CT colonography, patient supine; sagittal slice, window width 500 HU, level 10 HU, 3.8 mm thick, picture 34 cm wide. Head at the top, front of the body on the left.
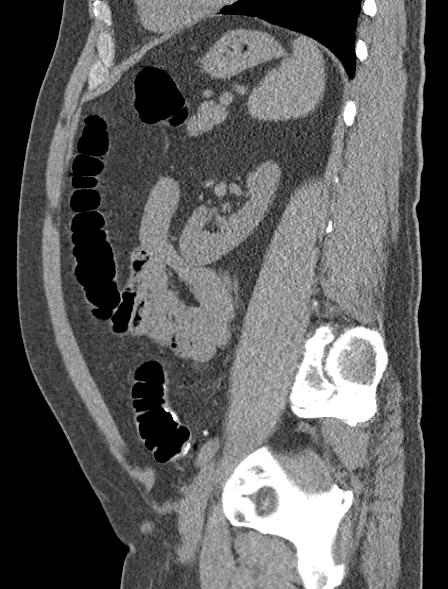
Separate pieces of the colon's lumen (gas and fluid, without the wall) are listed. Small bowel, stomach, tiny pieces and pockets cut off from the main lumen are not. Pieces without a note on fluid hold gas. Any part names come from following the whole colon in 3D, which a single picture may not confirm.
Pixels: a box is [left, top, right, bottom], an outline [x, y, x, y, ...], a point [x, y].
The plane lies 5 cm left of the midline. The open lumen of the colon shows in 11 places.
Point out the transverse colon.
[71, 190, 98, 211], 1.4 cm wide; [73, 178, 95, 186], 0.6 cm wide; [73, 213, 102, 230], 1.2 cm wide; [73, 232, 118, 306], 2.5 cm wide; [74, 155, 101, 173], 1.3 cm wide; [79, 127, 106, 154], 1.8 cm wide; [87, 117, 104, 127], 0.5 cm wide.
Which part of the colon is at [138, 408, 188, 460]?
Sigmoid colon, 2.4 cm wide, a little fluid, tagged (550 HU), up to 5 mm deep, fluid at [170, 413, 176, 420].
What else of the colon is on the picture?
Sigmoid colon, [133, 364, 161, 409], 1.3 cm wide.
Left colic (splenic) flexure, [135, 69, 183, 121], 3.1 cm wide.
Left colic (splenic) flexure, [172, 112, 185, 123], 0.5 cm wide.